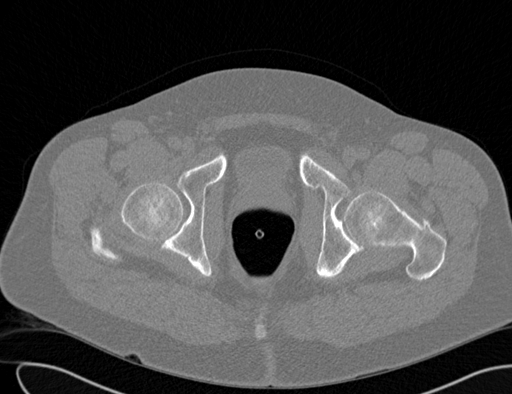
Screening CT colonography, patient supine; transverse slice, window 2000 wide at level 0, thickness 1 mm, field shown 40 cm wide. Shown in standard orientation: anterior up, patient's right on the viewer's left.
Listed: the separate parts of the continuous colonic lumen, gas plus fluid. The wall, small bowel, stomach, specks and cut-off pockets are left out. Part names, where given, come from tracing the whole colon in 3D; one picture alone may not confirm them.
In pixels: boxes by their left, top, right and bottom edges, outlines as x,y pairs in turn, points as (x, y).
Height: about 16 cm below the top of the iliac crests. The open lumen of the colon shows in one place.
| Part | Side | Place | Width | Content |
| --- | --- | --- | --- | --- |
| rectum | near the midline | (l=232, t=210, r=293, b=274) | 4.2 cm | no fluid |